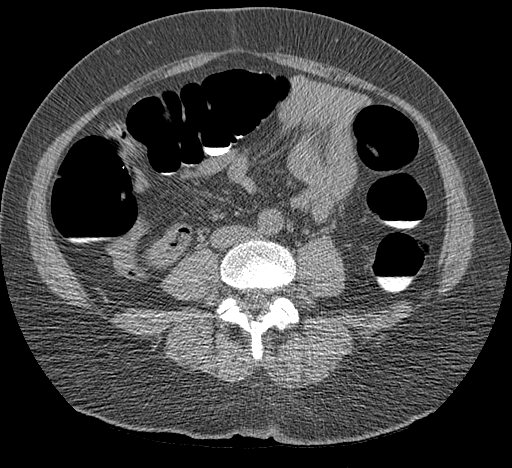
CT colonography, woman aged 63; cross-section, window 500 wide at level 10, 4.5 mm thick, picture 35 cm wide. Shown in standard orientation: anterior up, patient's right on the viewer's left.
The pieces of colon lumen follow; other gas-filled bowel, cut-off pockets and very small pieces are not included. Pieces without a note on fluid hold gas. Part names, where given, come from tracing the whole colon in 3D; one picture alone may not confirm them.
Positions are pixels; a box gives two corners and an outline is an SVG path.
Patient supine: fluid settles along the posterior wall.
Height: at the iliac crests. 6 separate pieces of colon lumen.
| Part | Side | Place | Width | Content |
| --- | --- | --- | --- | --- |
| colonic loop | on the patient's right | x1=52 y1=137 x2=135 y2=242 | 4.5 cm | about 5% fluid, about 180 HU, up to 5 mm deep, fluid at x1=67 y1=235 x2=108 y2=242 |
| colonic loop | on the patient's right | outline M153 97L159 102L157 112L175 137L179 163L174 170H157L149 157L148 145L129 130L128 120L134 107L141 101Z | 2.3 cm | gas |
| colonic loop | near the midline | outline M229 71H243L257 78L269 76L274 104L247 132L237 134L230 130L234 141L228 140V150L222 154L207 152L203 133L197 127L195 135L201 156L196 162H186L183 141L167 98L173 95L178 100L180 121L185 126L188 111L182 92L189 86L198 87L208 113L213 104L204 82Z | 3.8 cm | under 5% fluid, tagged bright, near 770 HU, up to 8 mm deep, fluid at x1=206 y1=145 x2=228 y2=155 |
| colonic loop | on the patient's left | x1=355 y1=106 x2=417 y2=168 | 2.8 cm | gas |
| colonic loop | on the patient's left | x1=368 y1=175 x2=425 y2=228 | 3.1 cm | fluid fills about 10%, contrast-tagged, about 300 HU, up to 8 mm deep, fluid at x1=385 y1=218 x2=419 y2=228 |
| colonic loop | on the patient's left | x1=374 y1=234 x2=422 y2=291 | 2.9 cm | 25% of it is fluid, tagged bright, near 330 HU, up to 12 mm deep, fluid at x1=377 y1=274 x2=413 y2=291 |